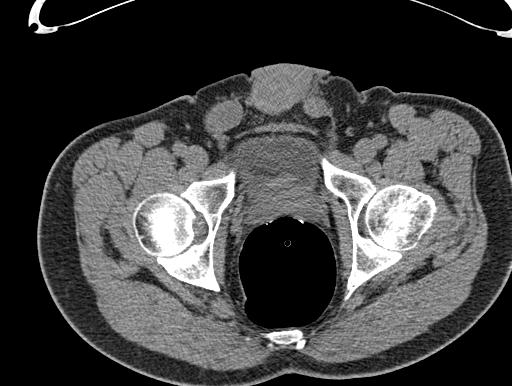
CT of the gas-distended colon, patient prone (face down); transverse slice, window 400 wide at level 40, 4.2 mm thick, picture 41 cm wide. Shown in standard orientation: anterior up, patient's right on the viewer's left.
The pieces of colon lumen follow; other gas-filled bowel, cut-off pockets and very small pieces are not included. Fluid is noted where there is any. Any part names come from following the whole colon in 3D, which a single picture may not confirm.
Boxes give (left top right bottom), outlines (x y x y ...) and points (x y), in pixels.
Height: about 16 cm below the iliac crests. One piece of colon lumen.
1. Rectum, near the midline: (240 218 334 326); 7.4 cm wide.
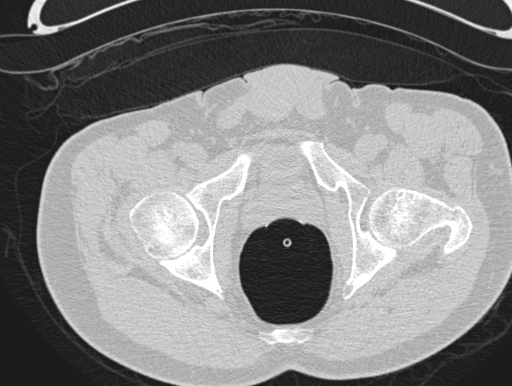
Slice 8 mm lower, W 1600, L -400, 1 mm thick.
One piece of colon lumen.
1. Rectum, near the midline: (240 219 331 323); 7.3 cm wide.
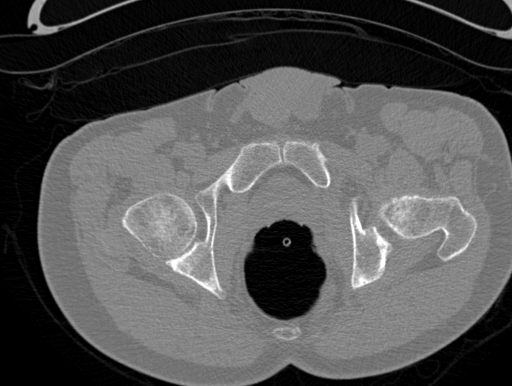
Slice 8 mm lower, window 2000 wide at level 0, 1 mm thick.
Colon lumen: one piece.
1. Rectum, near the midline: (245 220 324 318); 5.9 cm wide.